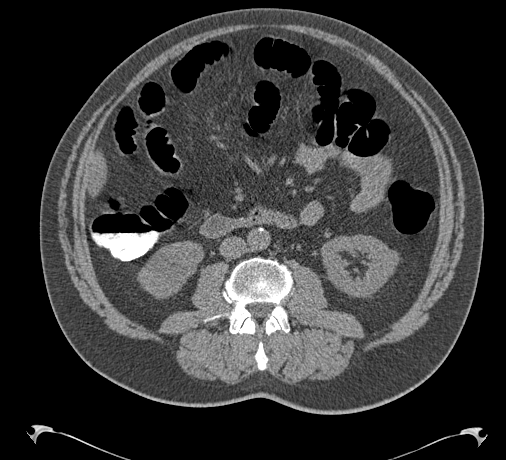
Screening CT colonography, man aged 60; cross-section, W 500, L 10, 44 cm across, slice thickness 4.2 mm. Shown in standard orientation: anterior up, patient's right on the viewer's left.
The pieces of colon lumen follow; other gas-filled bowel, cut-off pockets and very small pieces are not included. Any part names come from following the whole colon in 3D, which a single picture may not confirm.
Boxes give (left top right bottom), outlines (x y x y ...) and points (x y), in pixels.
Patient supine: fluid settles along the back wall.
Height: about 5 cm above the top of the iliac crests. Colon lumen: 3 pieces.
1. Right colic (hepatic) flexure running into the ascending colon, on the patient's right: outline (147 207 154 210 167 226 158 230 156 239 142 255 122 260 113 256 108 248 99 245 93 238 94 222 105 215 116 215 123 220 126 215 135 215 143 226 150 231 156 231 157 228 141 214); 3.5 cm wide; 60% of it is fluid, tagged bright, near 540 HU, up to 28 mm deep, fluid at (93 229 158 260).
2. Right colic (hepatic) flexure, on the patient's right: outline (171 190 174 190 181 194 186 202 186 205 184 207 180 204 178 205 182 209 182 211 175 218 159 209 156 203 160 196 165 196 175 203 176 202 173 197 167 192); 1.2 cm wide; gas-filled, no fluid.
3. Descending colon, on the patient's left: (390 183 433 232); 3.0 cm wide; gas only.